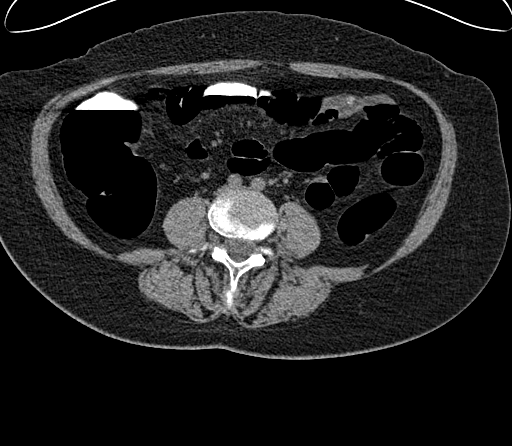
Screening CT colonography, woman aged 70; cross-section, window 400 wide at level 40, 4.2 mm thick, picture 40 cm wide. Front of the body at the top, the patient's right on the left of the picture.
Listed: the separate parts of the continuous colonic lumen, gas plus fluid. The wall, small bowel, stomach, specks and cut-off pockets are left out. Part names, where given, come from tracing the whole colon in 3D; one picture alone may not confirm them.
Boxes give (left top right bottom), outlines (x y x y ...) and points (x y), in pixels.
Position: prone (lying on the front), as the fluid layers on the anterior side.
Level: about 1 cm above the iliac crests. 6 separate pieces of colon lumen.
1. Loop of colon, on the patient's right: (62 92 155 235); 4.8 cm wide; 10% of it is fluid, tagged bright, near 740 HU, up to 16 mm deep, fluid at (75 92 135 112).
2. Loop of colon, near the midline: (205 83 268 105); 1.5 cm wide; 70% of it is fluid, contrast-tagged, about 770 HU, up to 13 mm deep, fluid at (205 83 268 99).
3. Loop of colon, on the patient's left: outline (363 123 384 124 391 132 366 157 341 162 326 161 312 170 295 169 276 157 278 146 285 142 330 132 353 133); 2.5 cm wide; gas-filled, no fluid.
4. Loop of colon, on the patient's left: (290 107 302 121); 0.8 cm wide; filled with gas.
5. Loop of colon, on the patient's left: outline (379 197 385 197 391 202 392 207 388 215 376 227 364 232 360 239 352 242 344 239 339 231 339 224 343 215 359 203); 2.3 cm wide; no fluid.
6. Loop of colon, on the patient's left: (383 154 422 183); 2.3 cm wide; gas-filled, no fluid.